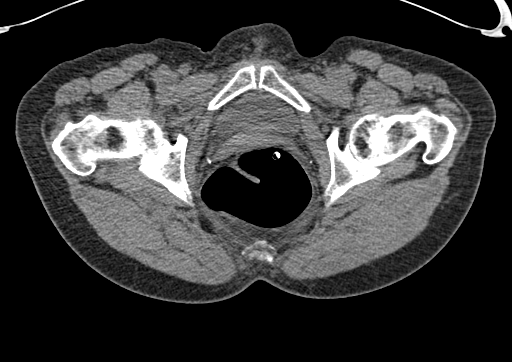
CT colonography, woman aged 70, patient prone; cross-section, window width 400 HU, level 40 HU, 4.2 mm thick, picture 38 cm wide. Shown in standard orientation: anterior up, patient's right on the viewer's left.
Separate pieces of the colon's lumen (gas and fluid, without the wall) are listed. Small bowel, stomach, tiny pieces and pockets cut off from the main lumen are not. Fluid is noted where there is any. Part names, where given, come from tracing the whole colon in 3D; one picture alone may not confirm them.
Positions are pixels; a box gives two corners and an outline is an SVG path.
Level: about 14 cm below the iliac crests. The open lumen of the colon shows in one place.
| Part | Side | Place | Width |
| --- | --- | --- | --- |
| rectum near the sigmoid colon | across the midline | outline M270 150H274L270 157L275 162L281 158L280 152L291 157L309 184L308 201L294 217L278 225H261L213 207L204 199V186L223 169L259 186L262 182L259 175L242 162L246 156Z | 3.7 cm |